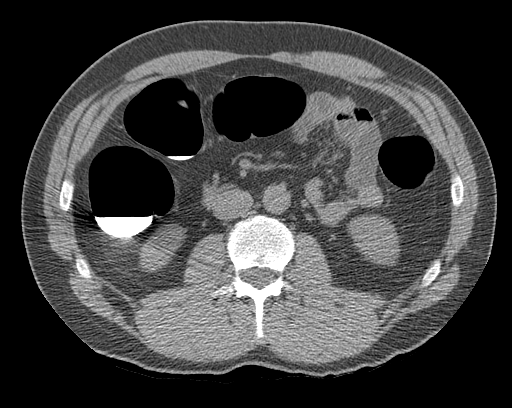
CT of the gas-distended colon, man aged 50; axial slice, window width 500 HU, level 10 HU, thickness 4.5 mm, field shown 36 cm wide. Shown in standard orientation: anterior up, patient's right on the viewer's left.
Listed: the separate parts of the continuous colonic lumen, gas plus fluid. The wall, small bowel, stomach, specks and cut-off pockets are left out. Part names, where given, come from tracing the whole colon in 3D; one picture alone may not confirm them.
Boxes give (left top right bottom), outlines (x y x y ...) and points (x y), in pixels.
The fluid lies against the posterior wall of the bowel, so the patient is supine (face up).
Level: about 7 cm above the iliac crests. 4 separate pieces of colon lumen.
Ascending colon, on the patient's right, at (90 148 173 236): 4.2 cm wide, 15% of it is fluid, contrast-tagged, about 1810 HU, up to 16 mm deep, fluid at (96 214 150 236). Transverse colon, on the patient's right, at (125 80 202 155): 3.7 cm wide, gas-filled; some tagged residue lies along the wall. Transverse colon, near the midline, at (214 77 303 139): 3.9 cm wide, gas only. Descending colon, on the patient's left, at (379 137 432 186): 2.9 cm wide, no fluid.
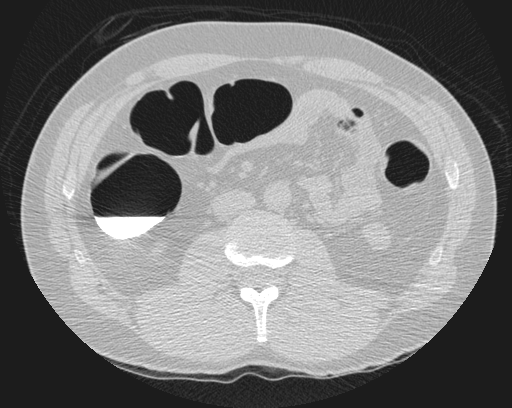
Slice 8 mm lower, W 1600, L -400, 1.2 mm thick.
Colon lumen: 5 pieces.
Ascending colon, on the patient's right, at (91 155 180 238): 4.7 cm wide, 20% of it is fluid, tagged (1850 HU), up to 18 mm deep, fluid at (96 214 163 238). Ascending colon, on the patient's right, at (98 155 120 168): 0.5 cm wide, no fluid. Transverse colon, on the patient's right, at (131 81 213 154): 3.5 cm wide, filled with gas. Transverse colon, near the midline, at (212 79 291 144): 3.9 cm wide, gas-filled, no fluid. Descending colon, on the patient's left, at (386 141 428 186): 2.5 cm wide, gas-filled, no fluid.
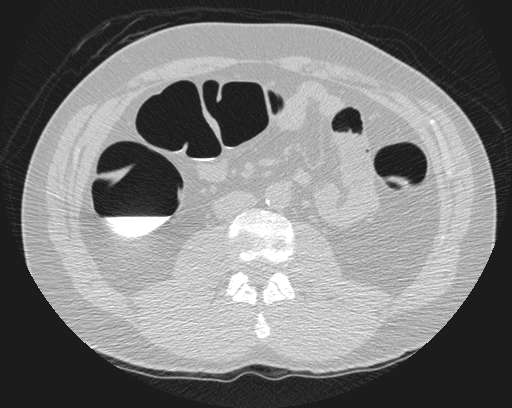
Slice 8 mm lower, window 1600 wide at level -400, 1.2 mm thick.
Colon lumen: 5 pieces.
Ascending colon, on the patient's right, at (92 142 182 236): 4.2 cm wide, fluid fills about 15%, tagged bright, near 1550 HU, up to 16 mm deep, fluid at (102 214 168 236). Transverse colon, on the patient's right, at outline (179 81 188 81 195 86 202 116 220 146 215 156 188 155 187 141 175 150 160 147 147 141 137 129 136 119 142 105): 3.8 cm wide, gas, with bright residue at its wall. Transverse colon, near the midline, at (203 81 267 145): 3.4 cm wide, gas-filled, no fluid. Transverse colon, near the midline, at (269 92 281 112): 0.7 cm wide, gas only. Descending colon, on the patient's left, at (374 143 426 183): 2.3 cm wide, filled with gas.